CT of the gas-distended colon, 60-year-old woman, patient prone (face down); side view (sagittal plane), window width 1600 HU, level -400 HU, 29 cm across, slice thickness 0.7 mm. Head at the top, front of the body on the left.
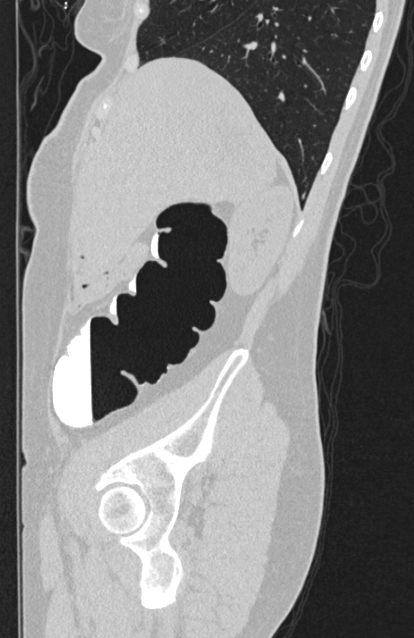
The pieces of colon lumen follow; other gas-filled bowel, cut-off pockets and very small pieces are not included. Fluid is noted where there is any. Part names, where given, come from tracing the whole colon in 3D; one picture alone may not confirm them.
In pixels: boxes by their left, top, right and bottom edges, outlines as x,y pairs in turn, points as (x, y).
The plane lies 7 cm right of the midline. One piece of colon lumen.
1. Stretch from the ascending colon to the cecum: outline (181,203,208,205,211,214,225,226,224,250,215,260,224,271,225,287,218,300,208,301,214,310,211,325,205,329,191,327,198,335,197,342,180,362,168,362,154,383,139,383,132,372,121,369,119,374,136,389,128,404,91,421,64,421,54,386,58,361,68,353,68,346,88,320,103,317,115,326,119,324,110,305,115,296,137,294,129,284,146,262,168,266,152,253,152,240,157,232,167,234,172,229,157,226,161,213); 5.2 cm wide; fluid fills about 15%, contrast-tagged, about 830 HU, up to 29 mm deep, fluid at (l=152, t=232, r=160, b=257), (l=129, t=278, r=136, b=292), (l=110, t=296, r=117, b=315) and (l=54, t=321, r=94, b=421).